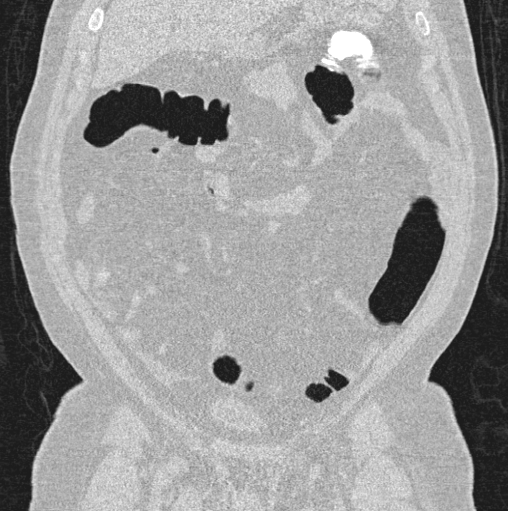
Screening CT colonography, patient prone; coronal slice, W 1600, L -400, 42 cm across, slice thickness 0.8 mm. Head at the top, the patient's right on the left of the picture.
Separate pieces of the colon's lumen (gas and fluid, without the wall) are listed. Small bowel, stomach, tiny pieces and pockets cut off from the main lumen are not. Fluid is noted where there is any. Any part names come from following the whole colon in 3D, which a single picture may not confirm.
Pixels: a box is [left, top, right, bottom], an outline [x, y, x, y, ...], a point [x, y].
The open lumen of the colon shows in 5 places.
Transverse colon, on the patient's right, at outline [125, 84, 156, 89, 162, 103, 169, 92, 181, 99, 195, 96, 202, 99, 205, 111, 211, 101, 218, 99, 221, 108, 228, 104, 224, 125, 227, 135, 211, 144, 202, 143, 198, 135, 195, 144, 186, 144, 178, 134, 169, 136, 167, 129, 139, 123, 111, 142, 96, 146, 84, 137, 91, 122, 92, 105, 110, 91, 120, 92]: 3.4 cm wide. Sigmoid colon, near the midline, at [214, 356, 239, 382]: 1.9 cm wide. Transverse colon, on the patient's left, at outline [316, 66, 346, 75, 353, 90, 349, 100, 352, 106, 345, 114, 333, 114, 332, 117, 336, 120, 333, 123, 326, 120, 322, 109, 306, 86, 305, 77, 308, 72, 313, 72]: 3.2 cm wide. Transverse colon near the splenic flexure, on the patient's left, at outline [339, 31, 361, 33, 367, 42, 370, 43, 372, 60, 378, 67, 378, 73, 375, 76, 368, 78, 360, 73, 358, 67, 360, 62, 356, 60, 362, 57, 359, 55, 335, 58, 334, 64, 322, 61, 322, 59, 330, 56, 331, 40, 335, 33]: 2.2 cm wide, 80% of it is fluid, tagged bright, near 1210 HU, fluid at [322, 33, 371, 64] and [356, 59, 378, 69]. Sigmoid colon, on the patient's left, at outline [422, 198, 436, 207, 433, 209, 436, 220, 444, 233, 439, 257, 404, 319, 400, 323, 380, 322, 369, 307, 369, 298, 388, 268, 398, 230, 412, 211, 412, 205]: 3.9 cm wide.